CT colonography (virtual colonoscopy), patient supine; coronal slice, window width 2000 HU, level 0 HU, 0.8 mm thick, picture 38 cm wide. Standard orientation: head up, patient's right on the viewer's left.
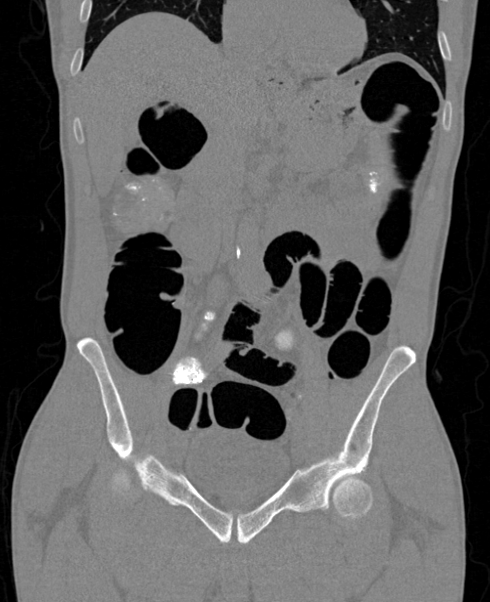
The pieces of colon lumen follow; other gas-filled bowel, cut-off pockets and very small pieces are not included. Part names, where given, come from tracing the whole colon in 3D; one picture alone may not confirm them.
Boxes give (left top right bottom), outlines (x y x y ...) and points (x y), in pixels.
The open lumen of the colon shows in 10 places.
1. Cecum near the ascending colon, on the patient's right: (105 232 182 374); 4.3 cm wide; gas only.
2. Transverse colon, on the patient's right: (115 180 175 218); 2.8 cm wide; filled with fluid, near 110 HU.
3. Ascending colon near the hepatic flexure, on the patient's right: (127 148 158 174); 1.8 cm wide; gas-filled, no fluid.
4. Hepatic flexure, on the patient's right: (139 109 206 168); 3.8 cm wide; gas-filled, no fluid.
5. Sigmoid colon, on the patient's right: (169 389 196 429); 2.0 cm wide; filled with gas.
6. Sigmoid colon, on the patient's right: outline (204 393 206 394 207 414 211 423 208 426 201 427 198 426 198 422 200 421); 0.8 cm wide; filled with gas.
7. Sigmoid colon near the rectum, near the midline: (211 382 285 438); 3.0 cm wide; no fluid.
8. Junction of the sigmoid and descending colon, on the patient's left: (328 332 369 377); 3.0 cm wide; filled with gas.
9. Descending colon running into the splenic flexure, on the patient's left: outline (397 61 430 83 438 99 437 109 430 114 435 121 429 128 428 146 418 171 410 180 400 175 393 145 393 134 402 131 399 125 411 111 410 107 395 102 390 115 378 121 366 114 361 101 373 73); 3.1 cm wide; gas only.
10. Descending colon, on the patient's left: (377 188 410 257); 2.3 cm wide; gas-filled, no fluid.